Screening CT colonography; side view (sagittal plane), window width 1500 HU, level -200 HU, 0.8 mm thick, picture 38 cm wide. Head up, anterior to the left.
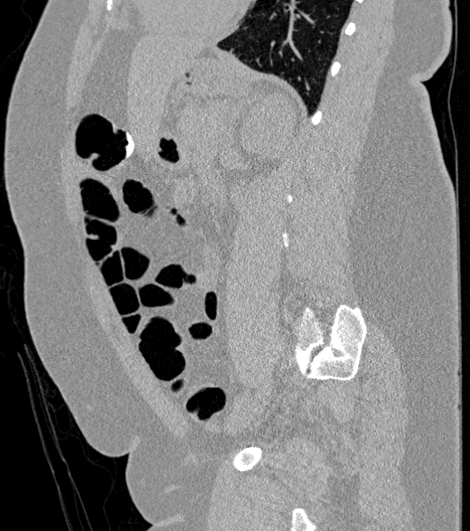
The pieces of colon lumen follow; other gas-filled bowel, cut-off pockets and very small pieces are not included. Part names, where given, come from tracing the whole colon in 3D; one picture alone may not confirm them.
Positions are pixels; a box gives two corners and an outline is an SVG path.
Position: supine, as the fluid layers on the posterior side.
The plane lies 5 cm left of the midline. The open lumen of the colon shows in 3 places.
1. Colonic loop: outline M93 114L114 124L115 128L111 129L114 134H118V130H121L132 138L133 147L129 155H125L117 163L103 170L96 168L93 164V161L101 155L98 152L93 151L84 157L77 152V129L84 118Z; 2.8 cm wide; about 5% fluid, tagged bright, near 1000 HU, up to 8 mm deep, fluid at x1=124 y1=135 x2=133 y2=155.
2. Colonic loop: x1=139 y1=317 x2=184 y2=380; 2.8 cm wide; no fluid.
3. Colonic loop: outline M207 388L220 389L225 398L223 401L224 404L219 410L211 412L209 417L200 419L198 416L199 408L198 407L192 411L188 410L187 403L192 397Z; 1.9 cm wide; no fluid.